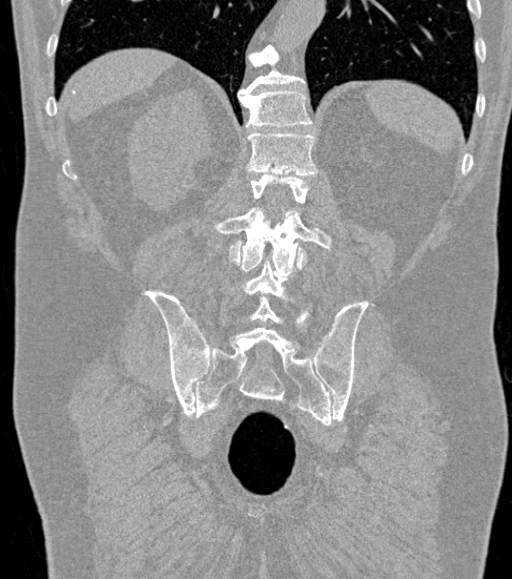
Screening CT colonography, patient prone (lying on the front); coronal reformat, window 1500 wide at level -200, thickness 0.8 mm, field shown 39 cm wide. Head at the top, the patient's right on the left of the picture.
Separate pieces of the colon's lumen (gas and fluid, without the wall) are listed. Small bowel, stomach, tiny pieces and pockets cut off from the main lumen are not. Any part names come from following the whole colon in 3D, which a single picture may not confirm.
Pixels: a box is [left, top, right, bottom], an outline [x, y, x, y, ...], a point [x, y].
Colon lumen: one piece.
1. Colon, near the midline: [228, 413, 294, 494]; 4.9 cm wide; gas only.